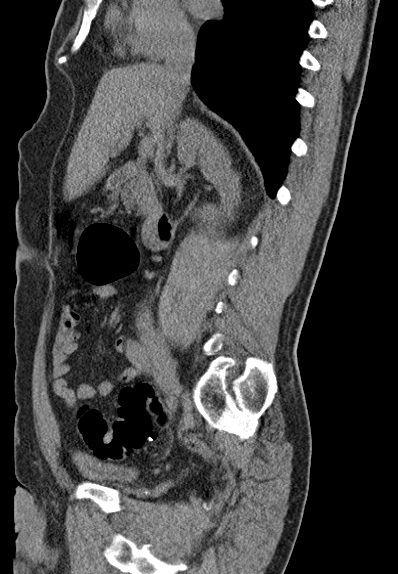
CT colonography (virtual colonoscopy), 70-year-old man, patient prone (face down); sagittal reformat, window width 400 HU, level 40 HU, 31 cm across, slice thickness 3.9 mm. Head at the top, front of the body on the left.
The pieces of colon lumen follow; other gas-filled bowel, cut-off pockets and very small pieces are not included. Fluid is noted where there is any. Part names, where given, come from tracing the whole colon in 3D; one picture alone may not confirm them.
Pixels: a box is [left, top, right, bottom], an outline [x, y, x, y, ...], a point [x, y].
The plane lies 3 cm right of the midline. The open lumen of the colon shows in 2 places.
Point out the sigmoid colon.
Outline [139, 384, 147, 386, 151, 392, 144, 397, 142, 409, 148, 420, 149, 432, 155, 436, 147, 433, 139, 446, 129, 443, 129, 449, 120, 442, 119, 456, 99, 456, 85, 439, 85, 434, 79, 426, 80, 421, 90, 411, 99, 414, 98, 419, 105, 425, 99, 443, 107, 447, 115, 439, 115, 425, 128, 420, 119, 413, 119, 409, 123, 407, 120, 402, 121, 392, 127, 388, 134, 392], 1.9 cm wide.
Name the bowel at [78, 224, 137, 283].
Transverse colon, 4.2 cm wide.